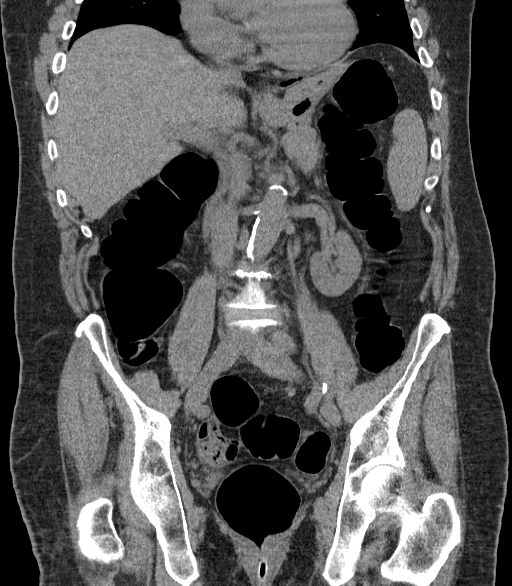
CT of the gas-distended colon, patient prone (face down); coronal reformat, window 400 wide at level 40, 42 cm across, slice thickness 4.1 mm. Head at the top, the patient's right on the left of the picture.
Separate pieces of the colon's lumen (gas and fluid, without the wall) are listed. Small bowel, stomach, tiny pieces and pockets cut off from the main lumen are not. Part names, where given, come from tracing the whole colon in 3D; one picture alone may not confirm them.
Boxes give (left top right bottom), outlines (x y x y ...) and points (x y), in pixels.
The open lumen of the colon shows in 11 places.
1. Ascending colon near the cecum, on the patient's right: outline (153 182 168 190 189 214 185 225 179 228 176 246 168 257 154 265 113 265 102 251 104 242 114 235 113 227 117 222 131 220 125 214 127 205 133 201 143 202 139 193); 4.3 cm wide; gas-filled, no fluid.
2. Cecum, on the patient's right: (104 270 181 339); 5.2 cm wide; no fluid.
3. Right colic (hepatic) flexure running into the ascending colon, on the patient's right: (162 155 214 207); 3.3 cm wide; gas only.
4. Sigmoid colon, near the midline: (212 377 257 424); 3.3 cm wide; filled with gas.
5. Rectum, near the midline: (218 467 298 542); 5.4 cm wide; gas-filled, no fluid.
6. Sigmoid colon, near the midline: (243 416 298 456); 2.5 cm wide; gas only.
7. Sigmoid colon, on the patient's left: (297 433 329 471); 2.0 cm wide; gas-filled, no fluid.
8. Descending colon near the left colic (splenic) flexure, on the patient's left: outline (331 113 342 115 355 125 354 132 366 132 374 143 369 154 357 159 362 162 372 158 380 166 381 187 372 195 387 201 389 217 395 223 397 242 390 248 374 246 368 238 369 231 380 223 357 226 345 211 349 199 341 199 331 191 327 159 332 152 321 126); 3.3 cm wide; no fluid.
9. Left colic (splenic) flexure, on the patient's left: (334 60 396 120); 3.7 cm wide; no fluid.
10. Sigmoid-descending junction, on the patient's left: (356 295 381 314); 1.4 cm wide; gas only.
11. Sigmoid-descending junction, on the patient's left: (356 316 403 370); 2.7 cm wide; gas only.